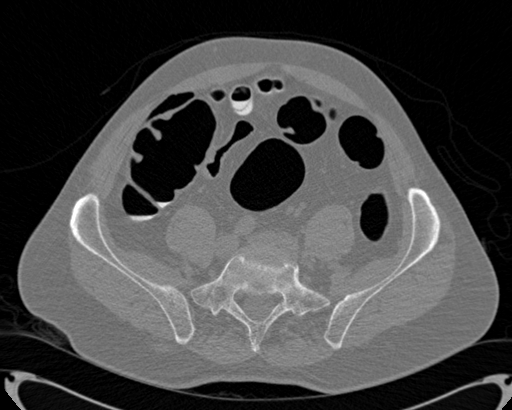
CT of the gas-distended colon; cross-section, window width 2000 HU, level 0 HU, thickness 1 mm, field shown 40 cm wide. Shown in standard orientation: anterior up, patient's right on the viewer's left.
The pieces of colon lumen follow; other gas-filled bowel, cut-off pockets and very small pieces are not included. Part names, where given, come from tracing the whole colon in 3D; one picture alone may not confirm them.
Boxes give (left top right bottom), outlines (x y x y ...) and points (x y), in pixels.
The fluid lies against the back wall of the bowel, so the patient is supine (lying on the back).
Level: about 3 cm below the top of the iliac crests. The open lumen of the colon shows in 6 places.
Ascending colon, on the patient's right, at outline (127 185 132 187 157 210 153 214 152 218 135 220 130 217 130 214 126 211 123 204 123 191): 1.8 cm wide, fluid fills about 15%, contrast-tagged, about 550 HU, up to 5 mm deep, fluid at (130 214 153 220). Cecum near the ascending colon, on the patient's right, at outline (195 100 208 106 215 122 208 146 201 161 193 164 195 173 191 179 174 188 171 199 156 200 132 177 132 160 139 163 144 157 134 149 134 142 145 128 159 141 162 132 152 123 169 120): 4.0 cm wide, gas-filled; some tagged residue lies along the wall. Sigmoid colon, near the midline, at (231 139 304 210): 4.5 cm wide, gas only. Sigmoid colon, on the patient's left, at (277 97 325 143): 2.3 cm wide, gas-filled, no fluid. Sigmoid colon, on the patient's left, at (339 116 383 168): 2.8 cm wide, gas only. Junction of the sigmoid and descending colon, on the patient's left, at (361 194 386 239): 2.0 cm wide, gas-filled, no fluid.